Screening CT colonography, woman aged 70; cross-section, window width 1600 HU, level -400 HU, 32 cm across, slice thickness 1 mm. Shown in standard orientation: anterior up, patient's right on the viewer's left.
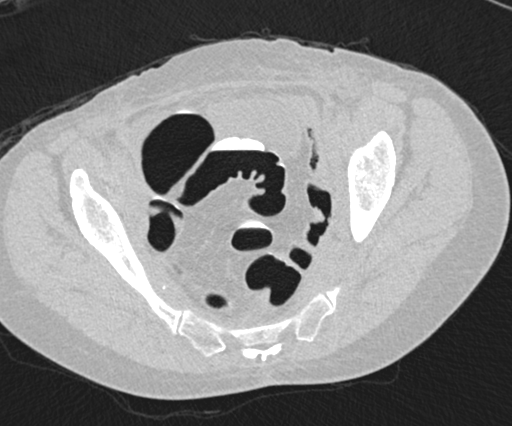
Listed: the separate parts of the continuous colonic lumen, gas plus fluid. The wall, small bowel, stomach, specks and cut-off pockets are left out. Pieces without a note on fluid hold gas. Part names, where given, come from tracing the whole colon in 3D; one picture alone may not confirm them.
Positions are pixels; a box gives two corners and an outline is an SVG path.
Patient prone (lying on the front): fluid settles along the front wall.
The slice lies about 8 cm below the top of the iliac crests. Colon lumen: 6 pieces.
1. Loop of colon, on the patient's right: outline M180 110L194 111L204 119L211 128L213 139L183 174L164 193H160L146 180L142 163L143 146L156 127Z; 3.2 cm wide; a little fluid, tagged bright, near 310 HU, up to 3 mm deep, fluid at x1=176 y1=110 x2=195 y2=114.
2. Loop of colon, on the patient's right: outline M153 201H161L170 204L181 213L179 215L170 209L167 211L173 226V238L170 244L163 250L154 247L148 238L150 218L165 211L163 206L150 203Z; 1.6 cm wide.
3. Loop of colon, near the midline: outline M231 137L257 141L277 157L274 163L283 169L280 193L284 196L278 212L265 215L252 208L251 199L266 192L264 187L256 185L266 176L262 172L255 178L258 172L255 168L247 178L240 169L237 170L235 176H228L192 204L180 201L188 179L213 151L215 144Z; 2.1 cm wide; 15% of it is fluid, contrast-tagged, about 1050 HU, up to 10 mm deep, fluid at x1=213 y1=137 x2=267 y2=152.
4. Loop of colon, near the midline: x1=208 y1=296 x2=223 y2=306; 0.7 cm wide.
5. Loop of colon, near the midline: x1=232 y1=222 x2=271 y2=249; 1.7 cm wide; about 20% fluid, tagged (710 HU), up to 6 mm deep, fluid at x1=240 y1=222 x2=267 y2=230.
6. Loop of colon, near the midline: outline M264 256H272L276 261L282 262L286 267L292 268L299 274L300 278L294 290L282 303L274 304L271 302L272 291L270 286L251 288L248 285L246 279L248 269L255 261Z; 1.8 cm wide.